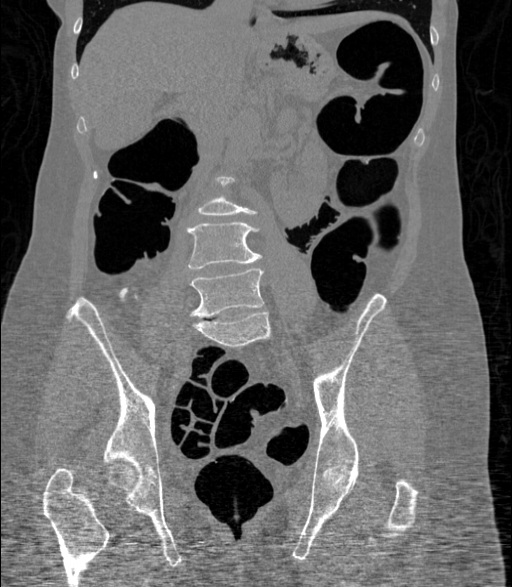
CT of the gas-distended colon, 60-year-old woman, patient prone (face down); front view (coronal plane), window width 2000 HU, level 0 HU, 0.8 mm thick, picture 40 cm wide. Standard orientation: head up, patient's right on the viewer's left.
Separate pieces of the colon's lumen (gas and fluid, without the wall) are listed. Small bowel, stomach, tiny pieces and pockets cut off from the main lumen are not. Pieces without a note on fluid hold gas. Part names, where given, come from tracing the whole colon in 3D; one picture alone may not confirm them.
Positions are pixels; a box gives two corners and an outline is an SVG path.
10 separate pieces of colon lumen.
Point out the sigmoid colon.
Sigmoid colon near the rectum, near the midline, x1=212 y1=361 x2=248 y2=396, 2.3 cm wide; near the midline, outline M258 383L266 388L272 384L281 389L283 401L276 409L264 413L251 407L248 412L252 418L250 420L252 425L245 440L226 447H218L215 436L228 402L231 404L237 395Z, 2.5 cm wide; on the patient's left, x1=267 y1=425 x2=308 y2=464, 2.3 cm wide.
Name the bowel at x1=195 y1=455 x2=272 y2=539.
Rectum, 4.6 cm wide, gas, with bright residue at its wall.
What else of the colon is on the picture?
Ascending colon near the right colic (hepatic) flexure, on the patient's right, x1=94 y1=180 x2=174 y2=273, 4.3 cm wide.
Right colic (hepatic) flexure, on the patient's right, outline M167 119L184 126L196 143L198 159L182 185L169 190L158 181L114 176L108 167L111 157Z, 4.4 cm wide.
Descending colon near the sigmoid colon, on the patient's left, x1=311 y1=218 x2=371 y2=310, 3.6 cm wide.
Splenic flexure running into the transverse colon, on the patient's left, outline M384 20L408 34L418 51L422 69L418 116L393 151L369 155L338 153L323 139L317 124L319 114L331 100L341 96L353 98V119L359 124L361 109L370 98L406 92L404 88L380 84L390 60L382 61L373 75L365 79L351 75L338 63L337 50L347 36Z, 3.9 cm wide.
Descending colon, on the patient's left, x1=337 y1=158 x2=396 y2=205, 3.2 cm wide, almost all gas.
Transverse colon, on the patient's left, x1=378 y1=207 x2=399 y2=247, 1.6 cm wide.